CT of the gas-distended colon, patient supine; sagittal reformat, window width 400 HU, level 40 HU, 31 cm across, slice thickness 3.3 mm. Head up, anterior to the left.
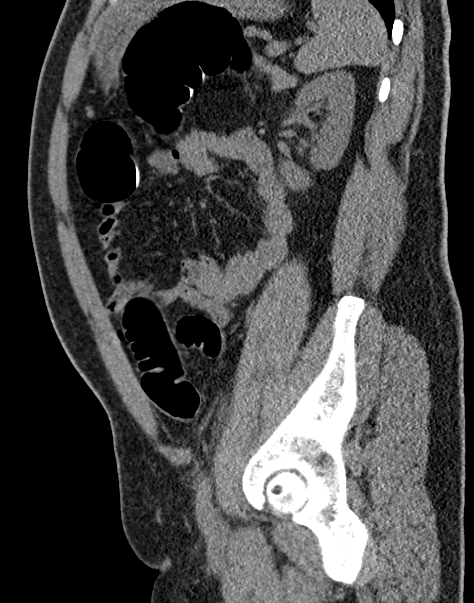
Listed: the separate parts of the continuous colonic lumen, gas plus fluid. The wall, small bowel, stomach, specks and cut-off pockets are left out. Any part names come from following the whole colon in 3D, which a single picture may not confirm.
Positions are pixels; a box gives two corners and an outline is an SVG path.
The plane lies 6 cm left of the midline. Colon lumen: 3 pieces.
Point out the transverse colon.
x1=78 y1=124 x2=134 y2=200, 3.3 cm wide, gas-filled; some tagged residue lies along the wall; splenic flexure running into the transverse colon, outline M180 4H202L228 13L239 29L245 54L238 63L232 50L224 68L214 74L207 73L198 63L200 81L196 85L181 83L188 91L187 98L173 108L177 113L175 122L163 128L133 107L124 59L142 28L154 21L161 23L162 13Z, 4.3 cm wide, filled with gas.
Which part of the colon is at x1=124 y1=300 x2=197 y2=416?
Sigmoid colon near the descending colon, 2.1 cm wide, no fluid.